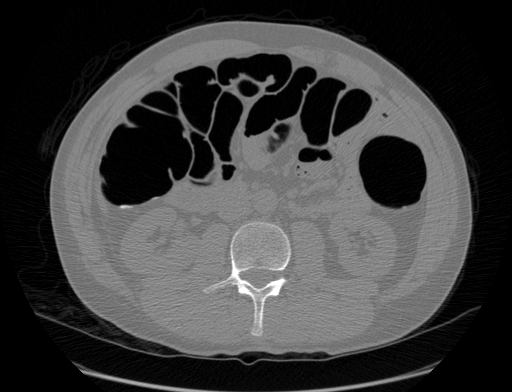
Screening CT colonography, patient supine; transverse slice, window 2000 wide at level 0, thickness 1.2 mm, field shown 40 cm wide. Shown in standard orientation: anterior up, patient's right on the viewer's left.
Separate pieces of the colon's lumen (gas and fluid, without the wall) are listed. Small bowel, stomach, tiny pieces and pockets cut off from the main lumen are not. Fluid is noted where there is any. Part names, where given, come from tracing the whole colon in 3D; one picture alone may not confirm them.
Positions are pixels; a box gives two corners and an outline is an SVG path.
Level: about 6 cm above the iliac crests. Colon lumen: 3 pieces.
1. Ascending colon, on the patient's right: x1=100 y1=106 x2=191 y2=208; 5.0 cm wide; under 5% fluid, contrast-tagged, about 250 HU, up to 4 mm deep, fluid at x1=117 y1=204 x2=134 y2=208.
2. Ascending colon near the right colic (hepatic) flexure, on the patient's right: outline M154 92H161L168 95L176 105V113L173 114L142 101V99L145 96Z; 1.3 cm wide.
3. Descending colon, on the patient's left: x1=359 y1=136 x2=425 y2=206; 5.0 cm wide.